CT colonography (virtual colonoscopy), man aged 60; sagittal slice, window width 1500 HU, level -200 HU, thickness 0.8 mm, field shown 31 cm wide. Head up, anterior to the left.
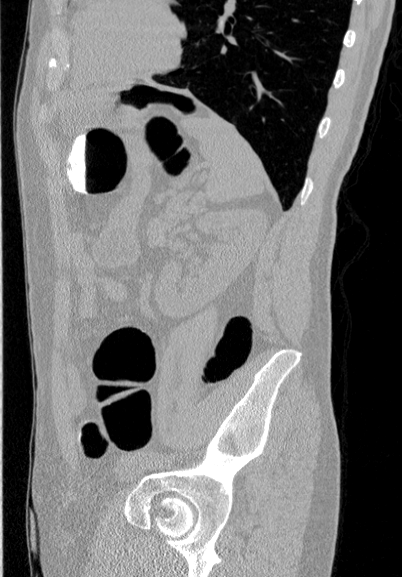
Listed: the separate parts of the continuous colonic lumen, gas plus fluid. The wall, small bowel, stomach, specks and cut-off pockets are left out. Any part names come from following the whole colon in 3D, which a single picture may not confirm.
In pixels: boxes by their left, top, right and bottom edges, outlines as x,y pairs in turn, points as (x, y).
Patient prone: fluid settles along the anterior wall.
The plane lies 7 cm left of the midline. 7 separate pieces of colon lumen.
| Part | Place | Width | Content |
| --- | --- | --- | --- |
| transverse colon | (l=66, t=129, r=125, b=193) | 4.4 cm | about 30% fluid, contrast-tagged, about 820 HU, up to 18 mm deep, fluid at (l=66, t=132, r=88, b=193) |
| sigmoid colon | (l=77, t=423, r=107, b=457) | 1.7 cm | about 15% fluid, about 100 HU, up to 7 mm deep, fluid at (l=77, t=423, r=85, b=443) |
| sigmoid colon | (l=93, t=328, r=154, b=380) | 3.9 cm | gas only |
| sigmoid colon | outline (102,385,115,387,129,387,122,389,119,392,113,393,100,401,97,397,97,391,99,390,98,386) | 0.9 cm | gas-filled, no fluid |
| sigmoid colon | (l=102, t=390, r=151, b=450) | 3.4 cm | gas-filled, no fluid |
| descending colon running into the left colic (splenic) flexure | outline (160,117,172,123,176,129,176,134,181,138,180,145,173,154,175,155,183,149,189,154,186,164,176,174,167,171,164,165,165,161,160,159,152,150,146,138,148,123,152,119) | 2.3 cm | gas only |
| junction of the sigmoid and descending colon | outline (236,317,242,317,250,324,251,342,246,359,224,378,205,381,203,378,206,378,205,368,208,362,216,356,216,347,224,335,227,324) | 2.5 cm | gas only |